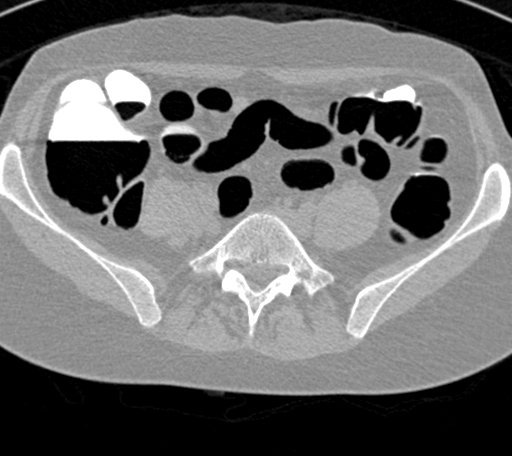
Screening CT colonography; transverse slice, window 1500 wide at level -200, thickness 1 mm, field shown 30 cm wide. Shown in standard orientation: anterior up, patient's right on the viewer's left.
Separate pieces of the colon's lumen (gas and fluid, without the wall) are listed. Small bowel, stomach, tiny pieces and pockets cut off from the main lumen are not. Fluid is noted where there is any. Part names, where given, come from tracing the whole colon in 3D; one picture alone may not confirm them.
In pixels: boxes by their left, top, right and bottom edges, outlines as x,y pairs in turn, points as (x, y).
Position: prone (face down), as the fluid layers on the front side.
Level: about 3 cm below the top of the iliac crests. Colon lumen: 5 pieces.
1. Cecum, on the patient's right: (l=46, t=104, r=149, b=213); 4.6 cm wide; 35% of it is fluid, tagged bright, near 960 HU, up to 23 mm deep, fluid at (l=49, t=104, r=143, b=142).
2. Transverse colon, on the patient's right: (l=116, t=93, r=143, b=119); 1.2 cm wide; about 40% fluid, tagged bright, near 930 HU, up to 7 mm deep, fluid at (l=118, t=93, r=142, b=104).
3. Transverse colon, on the patient's left: outline (400,86,412,89,419,104,410,105,415,111,420,108,415,129,402,143,398,144,403,138,401,134,387,141,376,130,373,112,361,133,355,128,345,133,339,131,338,115,346,99,353,98,357,93,368,92,380,97); 2.3 cm wide; fluid fills about 20%, contrast-tagged, about 1100 HU, fluid at (l=353, t=86, r=419, b=105).
4. Sigmoid-descending junction, on the patient's left: (l=391, t=176, r=449, b=237); 2.9 cm wide.
5. Sigmoid-descending junction, on the patient's left: (l=422, t=139, r=445, b=161); 1.2 cm wide.